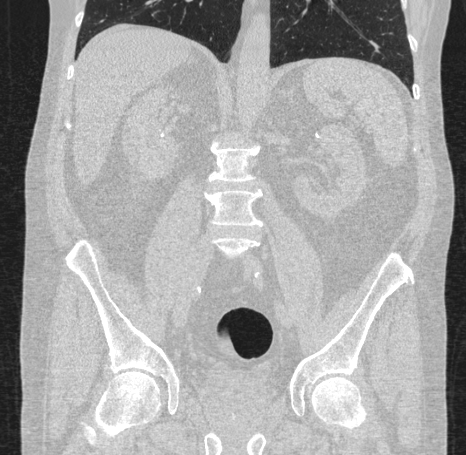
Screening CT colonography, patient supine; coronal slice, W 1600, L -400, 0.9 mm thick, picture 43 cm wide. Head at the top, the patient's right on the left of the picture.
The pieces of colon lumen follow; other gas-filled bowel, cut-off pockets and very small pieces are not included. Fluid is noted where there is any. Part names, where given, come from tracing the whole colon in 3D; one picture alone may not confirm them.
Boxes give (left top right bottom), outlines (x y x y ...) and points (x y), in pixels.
One piece of colon lumen.
1. Rectosigmoid region, near the midline: (218 308 272 357); 3.8 cm wide.